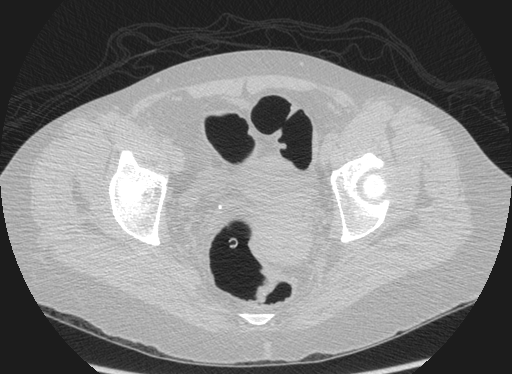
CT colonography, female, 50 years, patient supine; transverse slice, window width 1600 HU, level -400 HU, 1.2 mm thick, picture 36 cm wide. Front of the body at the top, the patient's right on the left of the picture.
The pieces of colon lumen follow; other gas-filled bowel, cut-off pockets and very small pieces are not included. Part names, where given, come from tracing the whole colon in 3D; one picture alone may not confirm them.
In pixels: boxes by their left, top, right and bottom edges, outlines as x,y pairs in turn, points as (x, y).
Height: about 12 cm below the top of the iliac crests. 4 separate pieces of colon lumen.
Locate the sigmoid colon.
Near the midline, (l=205, t=114, r=253, b=162), 2.6 cm wide, filled with gas; near the midline, outline (269,96,280,97,290,104,285,121,300,110,309,120,310,161,306,167,300,168,283,156,281,150,285,150,287,144,279,141,283,134,281,126,270,133,265,133,254,124,253,109,262,98), 2.2 cm wide, filled with gas.
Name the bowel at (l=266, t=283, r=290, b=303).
Rectum, 1.0 cm wide, filled with gas.
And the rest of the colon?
Rectum, near the midline, outline (236,222,245,225,241,227,248,230,243,232,247,234,243,236,248,238,245,244,259,264,258,272,263,277,253,291,253,298,240,297,218,286,210,264,210,251,215,238,223,229,230,230,230,226), 3.1 cm wide, gas-filled, no fluid.